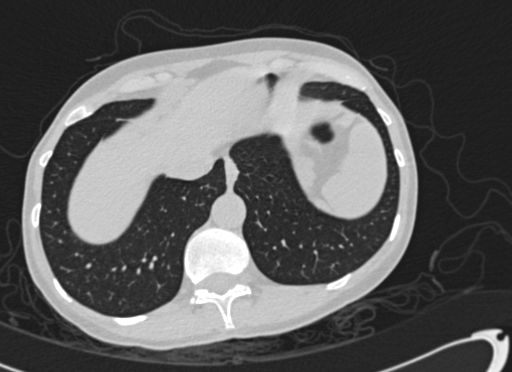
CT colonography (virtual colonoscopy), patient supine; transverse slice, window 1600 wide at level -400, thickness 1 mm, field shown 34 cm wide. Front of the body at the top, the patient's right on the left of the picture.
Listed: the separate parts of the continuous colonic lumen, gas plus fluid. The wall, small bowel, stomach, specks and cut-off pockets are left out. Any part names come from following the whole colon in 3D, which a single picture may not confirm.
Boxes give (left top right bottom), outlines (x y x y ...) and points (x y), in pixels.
Level: about 15 cm above the iliac crests. Colon lumen: one piece.
1. Left colic (splenic) flexure, on the patient's left: (313 125 331 141); 0.8 cm wide; filled with gas.